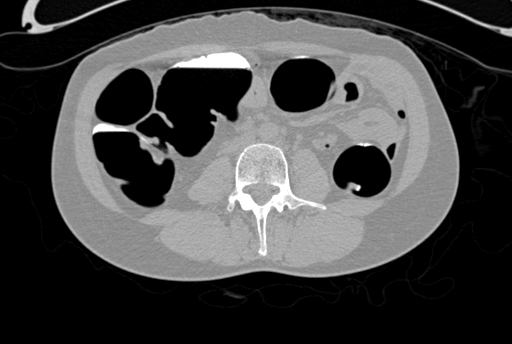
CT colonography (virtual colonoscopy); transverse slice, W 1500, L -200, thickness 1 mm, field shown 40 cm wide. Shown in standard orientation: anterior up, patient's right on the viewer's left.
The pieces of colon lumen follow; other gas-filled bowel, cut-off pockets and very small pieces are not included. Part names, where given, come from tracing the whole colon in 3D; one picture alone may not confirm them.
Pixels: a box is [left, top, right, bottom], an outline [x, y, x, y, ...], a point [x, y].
Position: prone (face down), as the fluid layers on the front side.
Level: about 2 cm above the top of the iliac crests. 5 separate pieces of colon lumen.
1. Ascending colon, on the patient's right: outline [101, 122, 134, 134, 138, 138, 138, 146, 150, 155, 156, 165, 160, 166, 167, 159, 172, 162, 173, 176, 168, 190, 162, 195, 162, 202, 152, 206, 138, 203, 122, 189, 122, 185, 130, 182, 107, 171, 97, 156, 93, 140, 93, 131]; 3.1 cm wide; about 5% fluid, tagged bright, near 920 HU, up to 10 mm deep, fluid at [93, 122, 123, 134].
2. Transverse colon, on the patient's right: [96, 69, 152, 124]; 3.6 cm wide; no fluid.
3. Stretch from the ascending colon to the cecum, on the patient's right: outline [229, 52, 247, 61, 250, 83, 236, 104, 235, 119, 209, 109, 215, 116, 215, 120, 209, 121, 212, 135, 195, 154, 183, 155, 166, 140, 165, 147, 161, 147, 156, 135, 146, 135, 136, 128, 152, 114, 157, 114, 169, 128, 174, 127, 167, 115, 156, 108, 158, 88, 174, 65]; 4.4 cm wide; about 15% fluid, tagged (850 HU), up to 15 mm deep, fluid at [174, 52, 249, 70].
4. Transverse colon, on the patient's left: [270, 59, 334, 111]; 4.0 cm wide; no fluid.
5. Descending colon, on the patient's left: [333, 146, 390, 196]; 3.0 cm wide; gas, with bright residue at its wall.